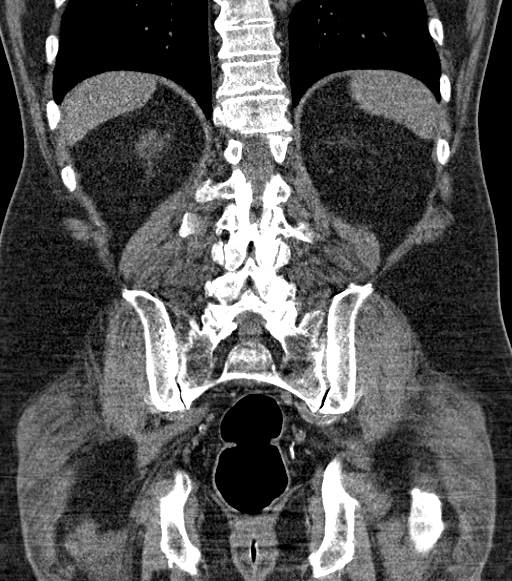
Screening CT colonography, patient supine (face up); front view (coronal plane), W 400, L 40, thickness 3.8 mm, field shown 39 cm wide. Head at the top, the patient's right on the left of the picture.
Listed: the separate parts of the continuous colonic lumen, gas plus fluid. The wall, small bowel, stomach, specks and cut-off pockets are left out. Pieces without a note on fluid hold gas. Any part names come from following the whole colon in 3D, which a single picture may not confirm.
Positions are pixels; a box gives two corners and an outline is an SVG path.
One piece of colon lumen.
| Part | Side | Place | Width |
| --- | --- | --- | --- |
| rectum near the sigmoid colon | near the midline | x1=217 y1=396 x2=286 y2=511 | 4.7 cm |